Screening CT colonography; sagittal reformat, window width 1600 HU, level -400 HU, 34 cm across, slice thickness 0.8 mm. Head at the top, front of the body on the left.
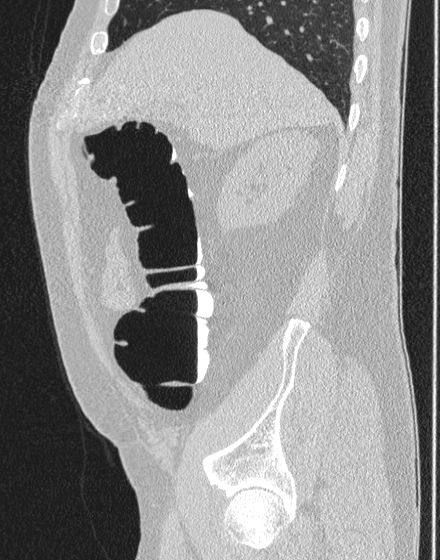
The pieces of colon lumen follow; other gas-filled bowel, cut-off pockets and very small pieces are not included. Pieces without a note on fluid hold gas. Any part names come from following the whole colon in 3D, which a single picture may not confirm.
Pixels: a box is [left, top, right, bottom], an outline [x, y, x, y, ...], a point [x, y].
Position: supine (face up), as the fluid layers on the posterior side.
The plane lies 8 cm right of the midline. Colon lumen: 3 pieces.
Right colic (hepatic) flexure running into the ascending colon at outline [129, 122, 135, 122, 138, 130, 141, 123, 150, 124, 153, 132, 164, 135, 171, 145, 168, 162, 178, 164, 186, 188, 192, 192, 187, 197, 200, 242, 198, 263, 145, 267, 139, 258, 139, 233, 154, 225, 133, 224, 126, 208, 135, 200, 123, 203, 117, 177, 102, 177, 91, 167, 95, 155, 89, 153, 85, 137, 111, 127, 120, 131]: 4.5 cm wide, a little fluid, tagged bright, near 830 HU, up to 5 mm deep, fluid at [187, 189, 192, 195] and [195, 238, 201, 263]. Ascending colon at [114, 284, 212, 409]: 5.8 cm wide, about 15% fluid, tagged (1060 HU), up to 12 mm deep, fluid at [194, 284, 212, 315] and [195, 317, 209, 382]. Ascending colon at outline [197, 267, 201, 267, 204, 270, 203, 274, 197, 280, 196, 278, 193, 278, 192, 280, 188, 281, 186, 280, 170, 282, 155, 287, 151, 287, 148, 282, 148, 274, 180, 271]: 1.1 cm wide, 15% of it is fluid, tagged (1010 HU), up to 9 mm deep, fluid at [194, 267, 204, 278].